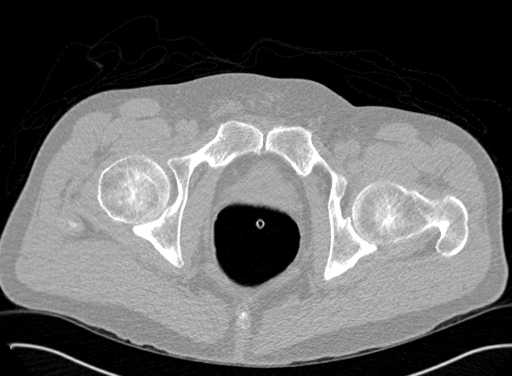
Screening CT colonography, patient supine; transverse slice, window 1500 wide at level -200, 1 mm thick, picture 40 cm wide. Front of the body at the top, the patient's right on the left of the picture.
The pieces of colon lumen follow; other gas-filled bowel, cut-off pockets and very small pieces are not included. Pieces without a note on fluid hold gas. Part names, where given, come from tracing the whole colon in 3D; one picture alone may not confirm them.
In pixels: boxes by their left, top, right and bottom edges, outlines as x,y pairs in turn, points as (x, y).
Height: about 17 cm below the top of the iliac crests. The open lumen of the colon shows in one place.
| Part | Side | Place | Width |
| --- | --- | --- | --- |
| rectum | near the midline | (l=215, t=206, r=299, b=285) | 5.8 cm |